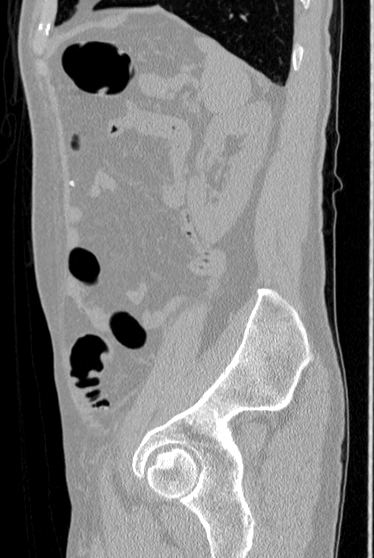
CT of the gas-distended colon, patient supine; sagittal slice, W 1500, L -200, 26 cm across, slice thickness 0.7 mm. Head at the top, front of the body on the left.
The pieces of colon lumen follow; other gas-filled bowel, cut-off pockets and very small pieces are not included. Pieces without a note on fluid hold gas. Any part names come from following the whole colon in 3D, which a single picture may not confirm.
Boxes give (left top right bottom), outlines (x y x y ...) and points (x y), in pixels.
The plane lies 7 cm left of the midline. The open lumen of the colon shows in 2 places.
| Part | Place | Width |
| --- | --- | --- |
| splenic flexure | (62 42 129 94) | 3.2 cm |
| sigmoid colon | (71 335 106 386) | 1.9 cm |